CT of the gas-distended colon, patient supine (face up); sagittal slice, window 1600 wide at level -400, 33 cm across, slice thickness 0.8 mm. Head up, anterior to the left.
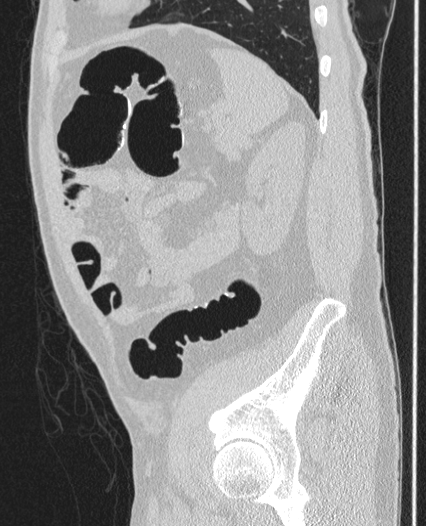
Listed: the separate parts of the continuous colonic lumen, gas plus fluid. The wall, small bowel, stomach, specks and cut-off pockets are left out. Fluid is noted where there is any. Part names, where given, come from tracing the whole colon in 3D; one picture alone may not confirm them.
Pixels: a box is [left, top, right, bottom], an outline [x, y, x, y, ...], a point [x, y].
The plane lies 8 cm left of the midline. 3 separate pieces of colon lumen.
| Part | Place | Width | Content |
| --- | --- | --- | --- |
| left colic (splenic) flexure running into the transverse colon | outline [119, 47, 136, 49, 153, 58, 162, 65, 164, 74, 144, 87, 139, 74, 134, 72, 124, 88, 113, 86, 112, 91, 126, 99, 126, 117, 116, 137, 118, 144, 102, 163, 73, 166, 67, 152, 58, 145, 62, 123, 77, 99, 90, 94, 80, 85, 86, 65, 101, 52] | 4.4 cm | gas-filled; some tagged residue lies along the wall |
| descending colon near the left colic (splenic) flexure | [128, 80, 181, 175] | 3.6 cm | gas-filled; some tagged residue lies along the wall |
| sigmoid colon near the descending colon | outline [235, 281, 244, 282, 258, 295, 260, 303, 254, 316, 232, 329, 220, 329, 220, 336, 213, 339, 200, 335, 192, 341, 184, 334, 184, 344, 175, 340, 182, 350, 175, 354, 181, 362, 177, 376, 151, 374, 143, 378, 136, 373, 130, 360, 134, 341, 142, 339, 154, 351, 157, 346, 149, 337, 163, 319, 178, 311, 206, 309, 222, 295, 229, 299, 235, 297, 236, 294, 228, 290] | 2.3 cm | gas |